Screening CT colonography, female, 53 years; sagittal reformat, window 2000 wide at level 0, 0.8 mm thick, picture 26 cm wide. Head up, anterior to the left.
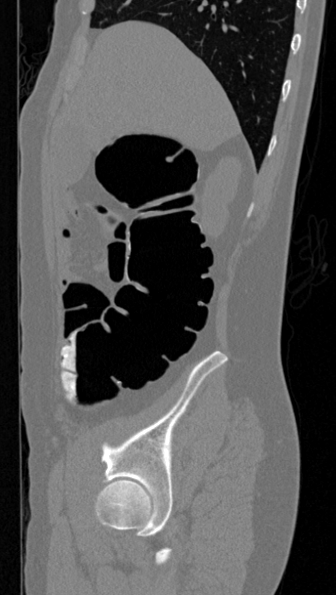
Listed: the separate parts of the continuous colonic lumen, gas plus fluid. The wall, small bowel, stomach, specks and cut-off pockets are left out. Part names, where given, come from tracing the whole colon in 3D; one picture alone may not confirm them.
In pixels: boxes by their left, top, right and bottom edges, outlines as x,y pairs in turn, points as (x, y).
Position: prone (face down), as the fluid layers on the front side.
The plane lies 8 cm right of the midline. 3 separate pieces of colon lumen.
| Part | Place | Width | Content |
| --- | --- | --- | --- |
| ascending colon running into the cecum | outline (182,211,193,212,189,220,204,237,199,246,208,247,212,254,211,264,199,277,209,278,213,285,208,302,196,302,207,309,203,326,199,330,183,327,195,334,192,344,175,359,162,353,160,356,168,365,157,378,131,388,110,375,118,389,112,397,90,404,69,401,61,380,61,349,71,343,72,333,83,332,96,323,110,333,111,328,104,320,108,309,125,316,129,313,115,302,124,286,149,293,145,286,131,280,128,273,133,221) | 5.6 cm | about 5% fluid, tagged (610 HU), up to 14 mm deep, fluid at (l=61, t=333, r=78, b=402) |
| right colic (hepatic) flexure | (l=95, t=135, r=197, b=207) | 5.1 cm | gas only |
| ascending colon near the right colic (hepatic) flexure | outline (186,196,191,196,192,200,190,204,168,209,144,210,157,207,163,203) | 0.7 cm | no fluid |